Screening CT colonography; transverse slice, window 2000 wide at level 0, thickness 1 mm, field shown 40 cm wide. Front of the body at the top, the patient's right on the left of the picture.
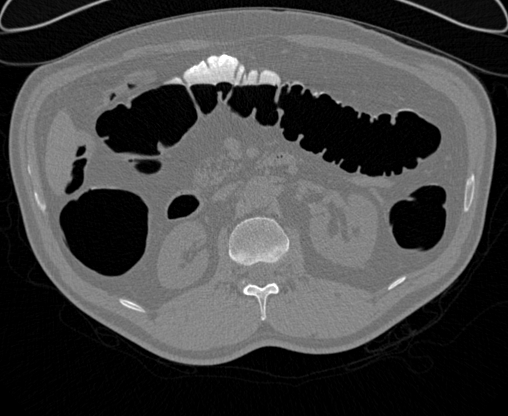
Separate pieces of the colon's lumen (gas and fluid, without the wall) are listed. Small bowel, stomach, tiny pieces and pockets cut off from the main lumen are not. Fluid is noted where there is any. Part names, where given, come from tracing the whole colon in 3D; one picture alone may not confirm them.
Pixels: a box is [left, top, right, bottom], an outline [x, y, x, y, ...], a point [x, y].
The fluid lies against the front wall of the bowel, so the patient is prone (lying on the front).
Level: about 9 cm above the iliac crests. 4 separate pieces of colon lumen.
| Part | Side | Place | Width | Content |
| --- | --- | --- | --- | --- |
| ascending colon | on the patient's right | [60, 189, 147, 275] | 6.3 cm | gas |
| transverse colon | across the midline | outline [222, 54, 246, 70, 276, 73, 277, 105, 281, 82, 298, 82, 301, 95, 325, 94, 352, 108, 358, 119, 368, 115, 370, 123, 387, 114, 393, 126, 400, 112, 411, 112, 437, 128, 438, 145, 399, 173, 369, 175, 359, 164, 350, 172, 340, 166, 342, 157, 337, 163, 323, 158, 326, 147, 315, 153, 302, 147, 302, 133, 287, 139, 280, 125, 285, 112, 278, 105, 272, 125, 260, 123, 255, 106, 246, 116, 234, 110, 228, 103, 233, 85, 224, 98, 216, 91, 216, 103, 206, 113, 186, 86, 196, 119, 172, 144, 158, 140, 159, 153, 115, 151, 105, 142, 109, 136, 98, 134, 104, 112, 118, 105, 130, 109, 143, 93] | 4.1 cm | fluid fills about 15%, tagged bright, near 640 HU, up to 27 mm deep, fluid at [165, 54, 279, 87] and [285, 82, 298, 87] |
| transverse colon | on the patient's right | [137, 160, 159, 172] | 1.1 cm | gas |
| descending colon near the left colic (splenic) flexure | on the patient's left | [390, 186, 445, 249] | 3.7 cm | gas |